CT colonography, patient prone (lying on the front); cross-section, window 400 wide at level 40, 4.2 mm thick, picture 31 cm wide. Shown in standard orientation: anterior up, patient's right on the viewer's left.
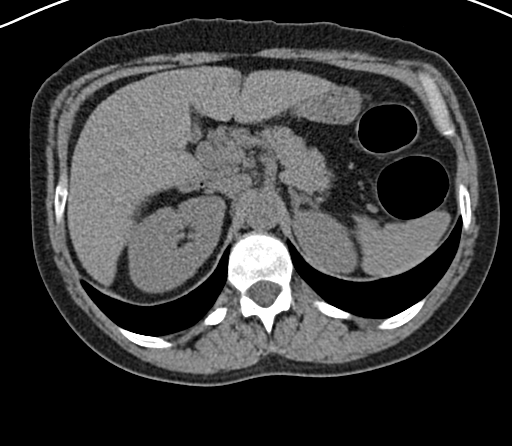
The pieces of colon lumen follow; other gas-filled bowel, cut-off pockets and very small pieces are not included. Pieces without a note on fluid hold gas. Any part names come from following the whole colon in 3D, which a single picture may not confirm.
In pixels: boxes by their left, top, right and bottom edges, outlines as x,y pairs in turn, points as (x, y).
Level: about 12 cm above the iliac crests. 2 separate pieces of colon lumen.
1. Left colic (splenic) flexure, on the patient's left: (l=360, t=106, r=414, b=150); 2.6 cm wide.
2. Descending colon near the left colic (splenic) flexure, on the patient's left: (l=379, t=158, r=447, b=217); 3.4 cm wide.